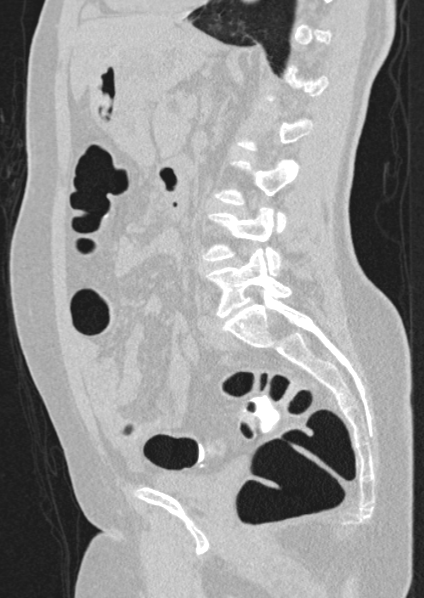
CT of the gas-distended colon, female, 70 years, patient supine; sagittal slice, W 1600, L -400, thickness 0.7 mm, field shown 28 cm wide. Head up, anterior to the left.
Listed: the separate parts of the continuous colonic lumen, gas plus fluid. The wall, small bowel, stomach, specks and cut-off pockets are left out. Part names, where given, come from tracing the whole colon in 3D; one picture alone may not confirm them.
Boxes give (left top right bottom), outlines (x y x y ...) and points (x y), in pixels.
The plane lies 2 cm left of the midline. The open lumen of the colon shows in 9 places.
Transverse colon at outline (93 145 109 154 115 170 124 171 127 185 118 193 109 191 105 194 109 202 108 208 101 216 97 228 81 232 73 228 73 220 88 213 84 209 72 207 70 197 77 191 74 180 79 160): 2.6 cm wide, gas only. Transverse colon at (71 289 108 334): 2.4 cm wide, no fluid. Transverse colon at (77 238 93 252): 0.9 cm wide, gas only. Sigmoid colon at (144 435 197 468): 2.0 cm wide, gas, with bright residue at its wall. Sigmoid colon at (224 372 252 395): 1.4 cm wide, gas-filled, no fluid. Rectum near the sigmoid colon at outline (318 411 331 412 344 425 354 458 353 478 346 479 306 447 286 441 336 480 344 493 341 501 318 511 267 522 242 520 237 498 249 480 281 489 274 480 253 473 256 452 269 441 285 441 283 435 292 430 311 438 314 430 307 423): 3.3 cm wide, gas-filled, no fluid. Sigmoid colon at outline (263 396 266 396 269 403 278 414 277 420 267 430 263 430 263 422 258 415 255 415 254 413 256 411 256 405 255 402 251 400 255 399 256 397): 1.1 cm wide, filled with fluid, tagged (940 HU). Sigmoid colon at (271 376 288 400): 1.0 cm wide, filled with gas. Sigmoid colon at (289 390 310 413): 1.0 cm wide, gas-filled, no fluid.